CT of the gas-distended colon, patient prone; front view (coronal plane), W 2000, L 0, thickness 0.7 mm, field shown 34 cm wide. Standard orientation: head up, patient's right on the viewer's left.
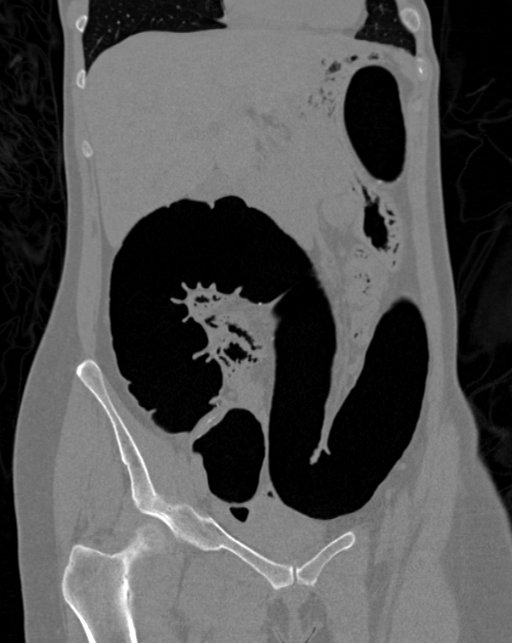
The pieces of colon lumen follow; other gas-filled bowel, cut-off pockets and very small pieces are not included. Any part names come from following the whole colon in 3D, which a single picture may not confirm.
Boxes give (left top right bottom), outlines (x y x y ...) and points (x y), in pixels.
3 separate pieces of colon lumen.
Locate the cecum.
Near the midline, (193 408 264 502), 4.0 cm wide, gas-filled, no fluid.
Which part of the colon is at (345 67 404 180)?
Left colic (splenic) flexure running into the transverse colon, 3.7 cm wide, filled with gas.
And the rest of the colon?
Stretch from the transverse colon to the ascending colon, across the midline, outline (230 196 261 211 295 242 328 303 335 348 311 466 322 451 331 454 334 419 363 370 381 318 405 300 423 322 427 364 414 429 369 499 354 511 311 517 287 505 271 479 269 425 281 320 274 308 285 291 253 302 240 296 241 285 226 293 214 281 207 287 198 281 194 288 181 281 185 297 169 298 186 306 181 321 191 317 206 335 205 347 191 359 208 354 204 361 213 359 221 373 217 394 207 402 213 406 189 431 170 432 157 423 157 408 140 405 130 392 131 380 120 371 110 291 125 238 153 211 182 199 213 209 218 199), 5.4 cm wide, gas only.